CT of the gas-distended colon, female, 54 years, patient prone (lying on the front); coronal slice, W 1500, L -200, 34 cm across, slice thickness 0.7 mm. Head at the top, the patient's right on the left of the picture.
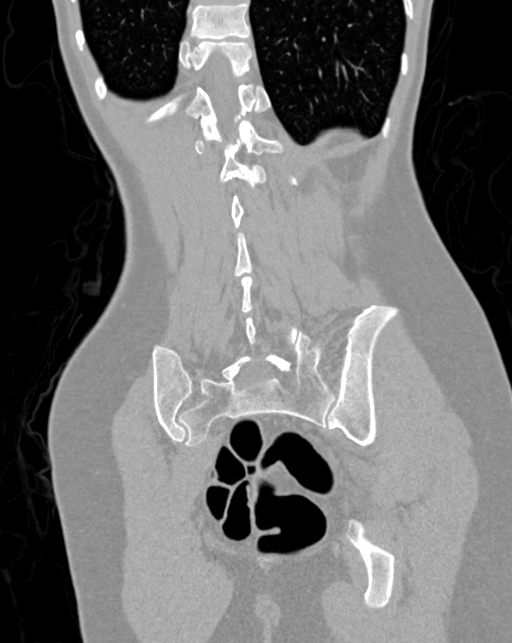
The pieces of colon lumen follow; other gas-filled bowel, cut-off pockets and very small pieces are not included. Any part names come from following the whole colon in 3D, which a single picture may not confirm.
Pixels: a box is [left, top, right, bottom], an outline [x, y, x, y, ...], a point [x, y].
The open lumen of the colon shows in 3 places.
| Part | Side | Place | Width | Content |
| --- | --- | --- | --- | --- |
| upper rectum or lowest sigmoid colon | near the midline | [231, 421, 261, 460] | 1.9 cm | filled with gas |
| rectum | - | [255, 485, 325, 552] | 2.9 cm | no fluid |
| sigmoid colon | on the patient's left | outline [286, 433, 296, 434, 307, 441, 327, 464, 331, 475, 328, 490, 320, 492, 306, 488, 279, 458, 267, 466, 262, 465, 266, 452, 281, 435] | 2.1 cm | no fluid |